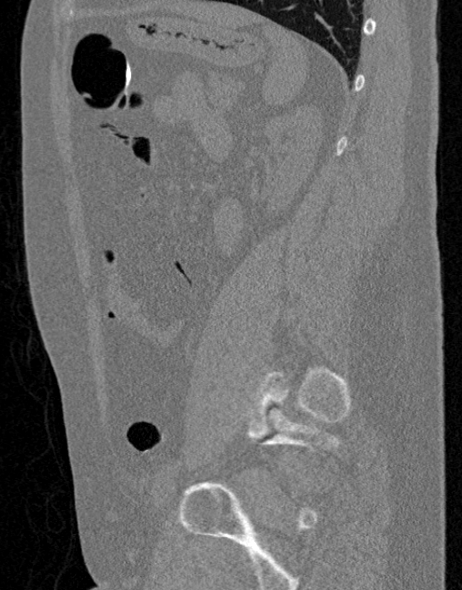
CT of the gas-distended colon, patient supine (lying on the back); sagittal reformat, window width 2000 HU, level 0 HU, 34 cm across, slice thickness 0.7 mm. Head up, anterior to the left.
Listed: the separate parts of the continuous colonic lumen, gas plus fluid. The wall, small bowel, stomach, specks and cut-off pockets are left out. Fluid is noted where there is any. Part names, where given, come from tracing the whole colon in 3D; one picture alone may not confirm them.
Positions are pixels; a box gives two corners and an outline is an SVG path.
The plane lies 6 cm left of the midline. The open lumen of the colon shows in 2 places.
1. Transverse colon: x1=72 y1=35 x2=125 y2=107; 3.6 cm wide; gas-filled; some tagged residue lies along the wall.
2. Sigmoid colon: x1=127 y1=422 x2=158 y2=450; 1.9 cm wide.